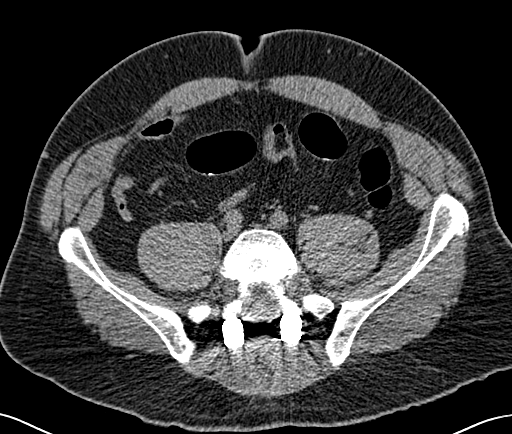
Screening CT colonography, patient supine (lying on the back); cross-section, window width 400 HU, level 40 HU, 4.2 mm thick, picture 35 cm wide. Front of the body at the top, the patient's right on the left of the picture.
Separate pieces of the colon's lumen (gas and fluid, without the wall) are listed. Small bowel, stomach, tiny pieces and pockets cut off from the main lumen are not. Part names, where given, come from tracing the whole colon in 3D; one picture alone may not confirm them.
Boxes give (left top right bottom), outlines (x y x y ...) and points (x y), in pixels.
Level: about 4 cm below the top of the iliac crests. Colon lumen: 4 pieces.
Sigmoid colon, on the patient's right, at (188 132 253 172): 2.5 cm wide, no fluid. Sigmoid colon, on the patient's left, at (300 114 344 157): 2.5 cm wide, gas only. Junction of the sigmoid and descending colon, on the patient's left, at (361 151 388 189): 1.7 cm wide, gas only. Junction of the sigmoid and descending colon, on the patient's left, at (370 188 389 205): 1.0 cm wide, gas only.